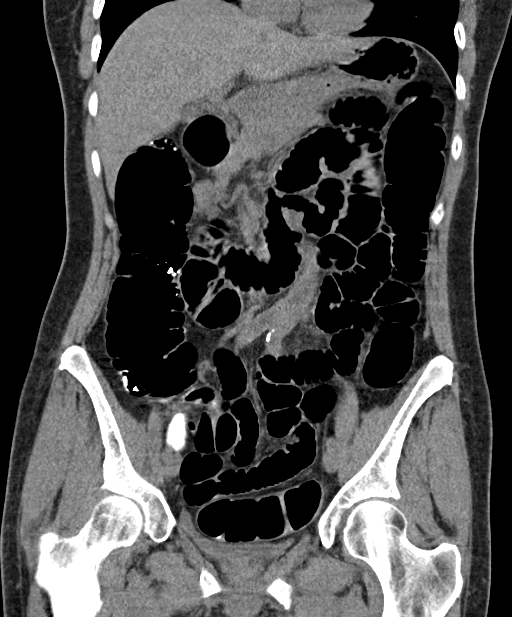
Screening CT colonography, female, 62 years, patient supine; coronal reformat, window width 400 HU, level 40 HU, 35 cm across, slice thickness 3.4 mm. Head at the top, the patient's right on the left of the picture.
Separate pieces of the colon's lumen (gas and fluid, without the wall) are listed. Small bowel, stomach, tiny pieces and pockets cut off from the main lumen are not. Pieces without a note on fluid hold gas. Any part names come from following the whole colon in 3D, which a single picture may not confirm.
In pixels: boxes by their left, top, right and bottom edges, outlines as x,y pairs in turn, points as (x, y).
Colon lumen: 9 pieces.
| Part | Side | Place | Width | Content |
| --- | --- | --- | --- | --- |
| ascending colon near the cecum | on the patient's right | (l=107, t=255, r=194, b=395) | 4.1 cm | gas, with bright residue at its wall |
| ascending colon near the right colic (hepatic) flexure | on the patient's right | (l=116, t=148, r=191, b=269) | 4.5 cm | gas |
| cecum | on the patient's right | (l=168, t=416, r=183, b=446) | 1.1 cm | fluid-filled, almost no gas, tagged (1360 HU) |
| sigmoid colon | on the patient's right | (l=199, t=500, r=231, b=535) | 1.8 cm | gas |
| sigmoid colon | near the midline | (l=226, t=498, r=281, b=540) | 2.1 cm | gas |
| sigmoid colon | on the patient's left | (l=286, t=482, r=319, b=528) | 1.9 cm | gas |
| junction of the sigmoid and descending colon | on the patient's left | (l=364, t=334, r=411, b=385) | 2.7 cm | gas |
| junction of the sigmoid and descending colon | on the patient's left | (l=382, t=324, r=411, b=339) | 0.7 cm | gas |
| descending colon near the splenic flexure | on the patient's left | (l=383, t=100, r=443, b=232) | 3.7 cm | gas |